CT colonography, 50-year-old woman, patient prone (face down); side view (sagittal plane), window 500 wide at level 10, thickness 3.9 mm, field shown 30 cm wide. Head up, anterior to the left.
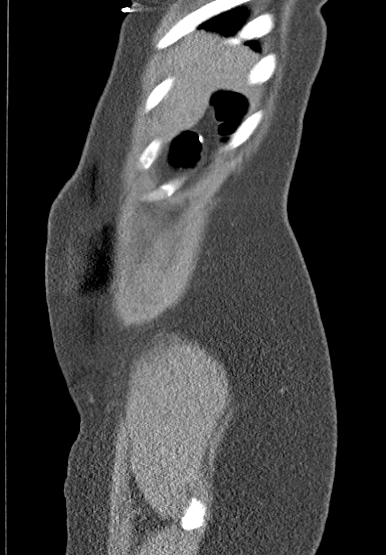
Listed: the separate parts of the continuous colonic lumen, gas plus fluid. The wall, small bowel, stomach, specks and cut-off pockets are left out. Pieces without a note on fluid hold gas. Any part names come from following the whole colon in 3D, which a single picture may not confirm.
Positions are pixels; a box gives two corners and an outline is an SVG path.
The plane lies 14 cm right of the midline. Colon lumen: 2 pieces.
Transverse colon at x1=173 y1=133 x2=198 y2=160: 1.9 cm wide. Hepatic flexure running into the ascending colon at outline M226 93H233L241 96L244 105L242 112L237 117V120L231 129L228 132L223 133L221 130L222 125L231 119L218 118L217 106L214 98L218 95Z: 2.0 cm wide.